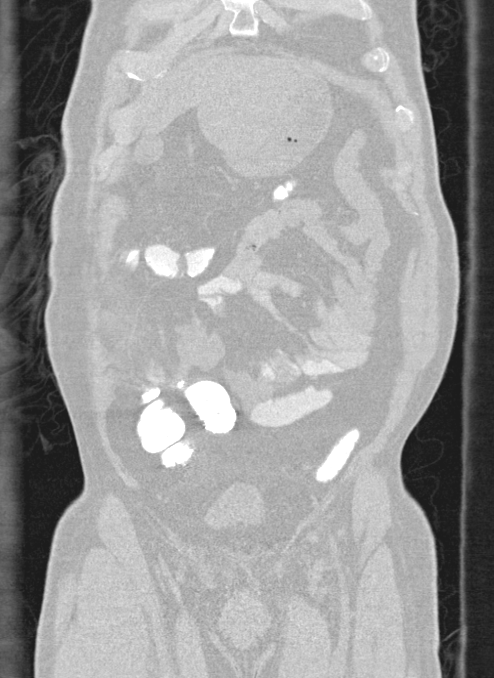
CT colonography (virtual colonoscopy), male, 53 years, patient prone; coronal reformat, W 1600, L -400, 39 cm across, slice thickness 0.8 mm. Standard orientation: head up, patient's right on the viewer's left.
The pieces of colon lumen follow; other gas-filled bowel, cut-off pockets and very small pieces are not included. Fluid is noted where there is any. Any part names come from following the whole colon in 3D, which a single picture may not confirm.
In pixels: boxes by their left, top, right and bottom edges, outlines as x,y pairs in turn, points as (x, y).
Colon lumen: 5 pieces.
Transverse colon, on the patient's right, at (l=122, t=247, r=219, b=277): 2.1 cm wide, fluid-filled, almost no gas, contrast-tagged, about 360 HU. Cecum, on the patient's right, at outline (148,387,158,388,161,405,172,409,183,423,182,439,192,451,192,455,183,463,164,465,159,454,148,452,141,445,139,432,134,425,144,412,142,391): 3.5 cm wide, fluid-filled, almost no gas, tagged (1000 HU). Cecum, on the patient's right, at outline (199,379,218,380,227,391,235,417,235,424,230,429,224,432,208,430,187,399,184,386,178,382,183,380,183,384,186,386): 2.9 cm wide, filled with fluid, tagged bright, near 1150 HU. Transverse colon, on the patient's left, at (l=272, t=182, r=293, b=199): 1.1 cm wide, fluid-filled, almost no gas, tagged (590 HU). Sigmoid colon, on the patient's left, at outline (352,430,356,430,358,432,358,436,351,450,329,478,324,480,318,479,314,474,316,468,324,460,334,444,344,434): 1.4 cm wide, fluid-filled, almost no gas, contrast-tagged, about 640 HU.